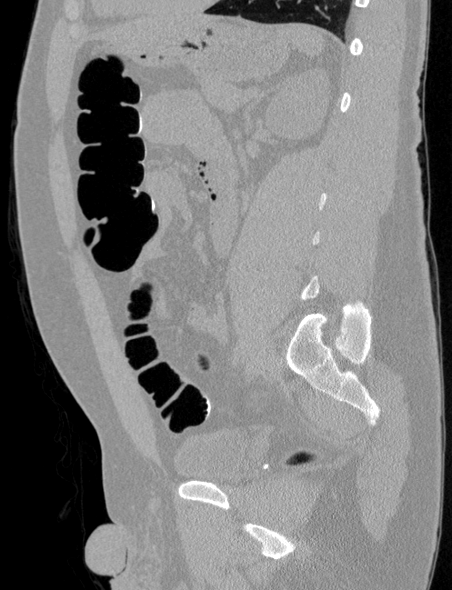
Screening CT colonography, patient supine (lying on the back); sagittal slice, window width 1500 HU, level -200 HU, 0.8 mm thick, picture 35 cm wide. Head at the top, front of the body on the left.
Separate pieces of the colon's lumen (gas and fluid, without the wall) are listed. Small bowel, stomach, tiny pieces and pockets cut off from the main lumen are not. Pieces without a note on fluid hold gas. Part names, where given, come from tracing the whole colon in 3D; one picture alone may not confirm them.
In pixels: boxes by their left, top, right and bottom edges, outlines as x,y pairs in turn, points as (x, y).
The plane lies 4 cm left of the midline. Colon lumen: 7 pieces.
Transverse colon at (l=78, t=56, r=157, b=271): 3.5 cm wide, under 5% fluid, tagged bright, near 490 HU, up to 5 mm deep, fluid at (l=137, t=118, r=142, b=132). Transverse colon at (l=85, t=228, r=93, b=244): 0.6 cm wide. Sigmoid colon at (l=125, t=325, r=146, b=335): 0.7 cm wide. Sigmoid colon at (l=126, t=336, r=156, b=368): 2.0 cm wide. Sigmoid colon at (l=129, t=288, r=150, b=318): 1.4 cm wide. Sigmoid colon at outline (161,363,165,363,173,373,177,375,180,384,162,404,157,405,156,400,153,397,155,392,152,391,149,393,140,384,139,375): 2.2 cm wide. Sigmoid colon at outline (187,385,193,386,200,395,207,396,210,402,210,411,208,415,203,417,200,423,188,424,179,431,174,431,170,428,173,413,170,411,163,416,162,412,179,397): 2.5 cm wide, about 10% fluid, tagged bright, near 390 HU, fluid at (l=201, t=395, r=210, b=415).